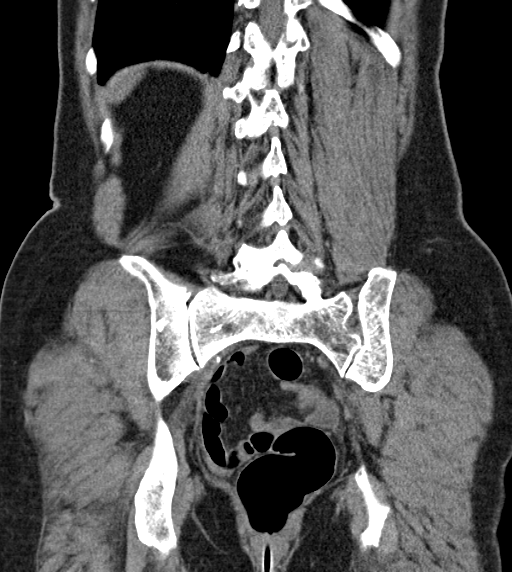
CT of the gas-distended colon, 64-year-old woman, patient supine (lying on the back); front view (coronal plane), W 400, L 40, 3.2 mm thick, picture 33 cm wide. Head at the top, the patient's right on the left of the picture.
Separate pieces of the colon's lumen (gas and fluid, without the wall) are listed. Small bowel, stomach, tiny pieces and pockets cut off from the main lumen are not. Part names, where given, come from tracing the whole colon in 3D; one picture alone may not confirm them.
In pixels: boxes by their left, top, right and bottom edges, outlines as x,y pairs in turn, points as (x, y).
The open lumen of the colon shows in 2 places.
Rectum, near the midline, at outline (298,429,319,431,328,440,333,451,331,474,286,510,279,527,257,528,239,490,242,473,262,457,294,459,298,455,294,449,276,449,275,445,283,435): 3.7 cm wide, filled with gas. Colon, near the midline, at (l=270, t=350, r=300, b=377): 1.6 cm wide, filled with gas.